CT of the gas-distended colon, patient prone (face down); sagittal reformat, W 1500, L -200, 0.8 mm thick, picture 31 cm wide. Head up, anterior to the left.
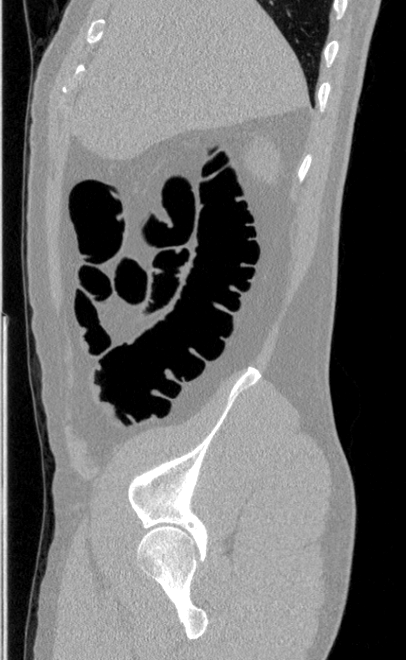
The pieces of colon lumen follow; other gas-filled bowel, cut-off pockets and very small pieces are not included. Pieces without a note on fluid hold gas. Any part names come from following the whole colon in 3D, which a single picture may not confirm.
In pixels: boxes by their left, top, right and bottom edges, outlines as x,y pairs in turn, points as (x, y).
The plane lies 10 cm right of the midline. Colon lumen: 3 pieces.
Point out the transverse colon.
(l=69, t=180, r=123, b=263), 3.4 cm wide.
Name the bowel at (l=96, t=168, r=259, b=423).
Stretch from the ascending colon to the cecum, 4.1 cm wide.
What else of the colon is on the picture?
Hepatic flexure, outline (221,152,226,157,226,162,221,167,211,173,203,175,202,172,205,164,210,162), 0.9 cm wide.